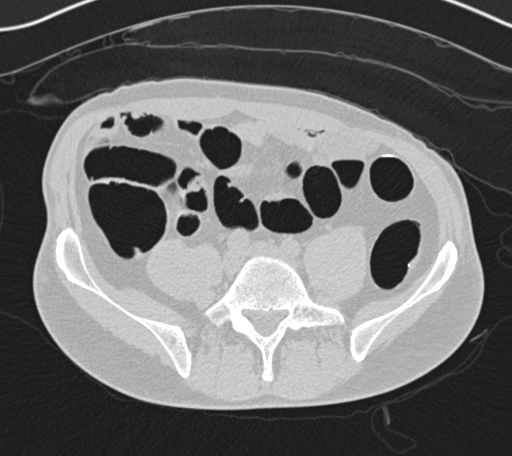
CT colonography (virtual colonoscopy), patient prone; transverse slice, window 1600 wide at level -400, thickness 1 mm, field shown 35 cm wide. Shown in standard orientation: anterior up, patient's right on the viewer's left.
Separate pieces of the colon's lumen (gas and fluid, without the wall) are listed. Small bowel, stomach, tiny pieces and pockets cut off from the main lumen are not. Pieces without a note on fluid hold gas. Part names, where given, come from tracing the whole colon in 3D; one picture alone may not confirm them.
Positions are pixels; a box gives two corners and an outline is an SVG path.
Height: about 3 cm below the top of the iliac crests. The open lumen of the colon shows in 3 places.
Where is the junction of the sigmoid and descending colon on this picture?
On the patient's left, x1=371 y1=220 x2=419 y2=288, 2.7 cm wide.
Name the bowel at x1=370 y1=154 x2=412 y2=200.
Sigmoid colon, 2.7 cm wide.
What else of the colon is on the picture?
Cecum, on the patient's right, x1=89 y1=182 x2=165 y2=257, 4.1 cm wide.